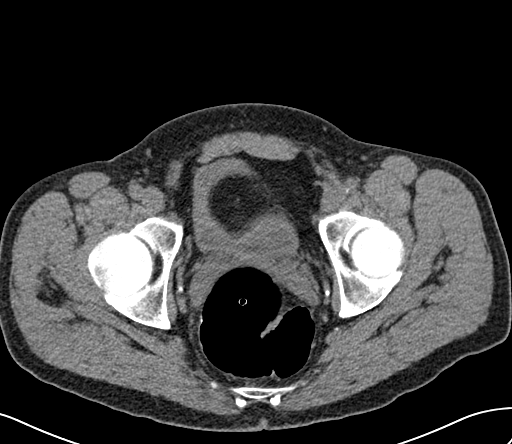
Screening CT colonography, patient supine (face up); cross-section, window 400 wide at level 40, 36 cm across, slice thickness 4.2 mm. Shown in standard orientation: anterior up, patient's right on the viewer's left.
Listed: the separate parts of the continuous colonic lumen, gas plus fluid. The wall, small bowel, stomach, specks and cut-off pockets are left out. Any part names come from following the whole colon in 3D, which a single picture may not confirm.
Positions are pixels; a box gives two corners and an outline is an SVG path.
Level: about 13 cm below the iliac crests. One piece of colon lumen.
Rectum near the sigmoid colon, across the midline, at x1=201 y1=271 x2=312 y2=376: 4.3 cm wide, no fluid.